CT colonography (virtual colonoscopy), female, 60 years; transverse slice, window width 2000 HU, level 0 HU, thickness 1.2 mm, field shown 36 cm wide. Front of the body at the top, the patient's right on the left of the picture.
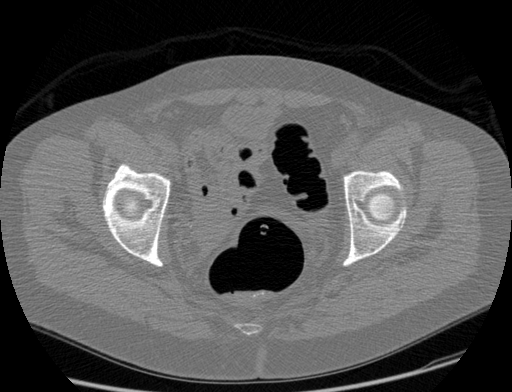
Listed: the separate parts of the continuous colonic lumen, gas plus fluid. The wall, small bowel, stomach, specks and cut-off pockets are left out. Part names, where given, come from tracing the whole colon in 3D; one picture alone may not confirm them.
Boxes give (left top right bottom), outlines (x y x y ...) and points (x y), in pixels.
The fluid lies against the posterior wall of the bowel, so the patient is supine (lying on the back).
Height: about 13 cm below the iliac crests. The open lumen of the colon shows in 2 places.
1. Rectum, near the midline: (210 218 303 302); 4.7 cm wide; fluid fills about 10%, untagged (70 HU), up to 10 mm deep, fluid at (223 289 276 302).
2. Sigmoid colon, on the patient's left: outline (288 125 298 125 305 131 306 135 299 136 306 143 306 148 311 150 306 156 318 162 320 170 317 176 324 181 327 200 319 208 306 210 298 206 297 201 304 200 309 195 306 191 290 193 288 185 284 183 290 175 282 173 274 163 272 153 278 139 276 133); 2.4 cm wide; filled with gas.